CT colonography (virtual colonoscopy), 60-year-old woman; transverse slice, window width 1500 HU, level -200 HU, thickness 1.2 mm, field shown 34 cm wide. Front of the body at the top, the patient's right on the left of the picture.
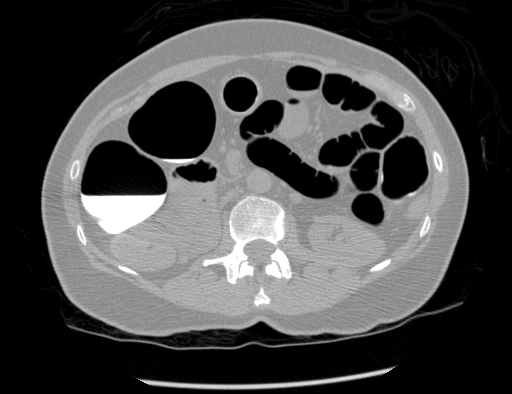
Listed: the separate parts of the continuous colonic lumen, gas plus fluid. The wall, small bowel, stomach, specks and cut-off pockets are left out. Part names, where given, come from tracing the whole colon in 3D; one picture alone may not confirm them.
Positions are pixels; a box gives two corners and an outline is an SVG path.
The fluid lies against the posterior wall of the bowel, so the patient is supine (face up).
Level: about 11 cm above the top of the iliac crests. The open lumen of the colon shows in 4 places.
Ascending colon, on the patient's right, at x1=81 y1=141 x2=165 y2=233: 5.2 cm wide, 40% of it is fluid, contrast-tagged, about 1030 HU, up to 28 mm deep, fluid at x1=82 y1=192 x2=164 y2=233. Transverse colon, on the patient's right, at x1=128 y1=82 x2=215 y2=162: 5.0 cm wide, under 5% fluid, contrast-tagged, about 980 HU, up to 3 mm deep, fluid at x1=165 y1=158 x2=187 y2=162. Transverse colon, near the midline, at x1=224 y1=77 x2=256 y2=110: 2.1 cm wide, gas-filled, no fluid. Descending colon, on the patient's left, at x1=382 y1=137 x2=427 y2=197: 2.9 cm wide, no fluid.
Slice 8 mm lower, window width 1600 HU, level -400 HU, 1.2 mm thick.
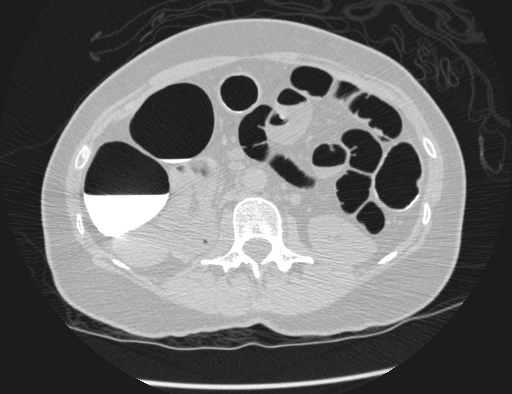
4 separate pieces of colon lumen.
Ascending colon, on the patient's right, at x1=85 y1=142 x2=168 y2=237: 5.3 cm wide, 45% of it is fluid, tagged bright, near 1090 HU, up to 31 mm deep, fluid at x1=85 y1=192 x2=168 y2=237. Transverse colon, on the patient's right, at x1=130 y1=83 x2=213 y2=162: 4.9 cm wide, a little fluid, contrast-tagged, about 870 HU, up to 3 mm deep, fluid at x1=164 y1=158 x2=188 y2=162. Transverse colon, near the midline, at x1=221 y1=76 x2=256 y2=110: 2.2 cm wide, gas only. Descending colon, on the patient's left, at x1=376 y1=143 x2=420 y2=207: 2.6 cm wide, gas, with bright residue at its wall.
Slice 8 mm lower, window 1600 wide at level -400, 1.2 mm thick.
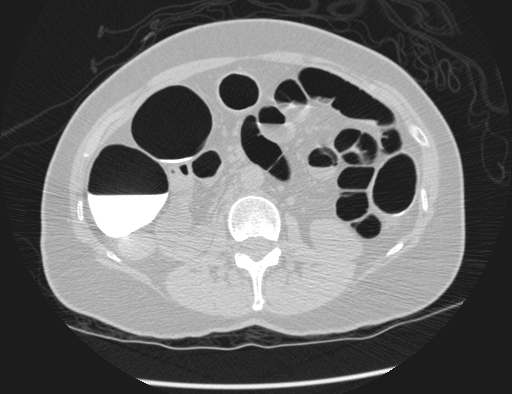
4 separate pieces of colon lumen.
Ascending colon, on the patient's right, at x1=88 y1=145 x2=167 y2=237: 5.2 cm wide, about 45% fluid, tagged bright, near 1120 HU, up to 32 mm deep, fluid at x1=88 y1=191 x2=166 y2=237. Transverse colon, on the patient's right, at x1=132 y1=86 x2=211 y2=162: 4.7 cm wide, gas-filled, no fluid. Transverse colon, near the midline, at x1=220 y1=74 x2=257 y2=109: 2.2 cm wide, no fluid. Descending colon, on the patient's left, at x1=373 y1=155 x2=415 y2=212: 2.7 cm wide, filled with gas.